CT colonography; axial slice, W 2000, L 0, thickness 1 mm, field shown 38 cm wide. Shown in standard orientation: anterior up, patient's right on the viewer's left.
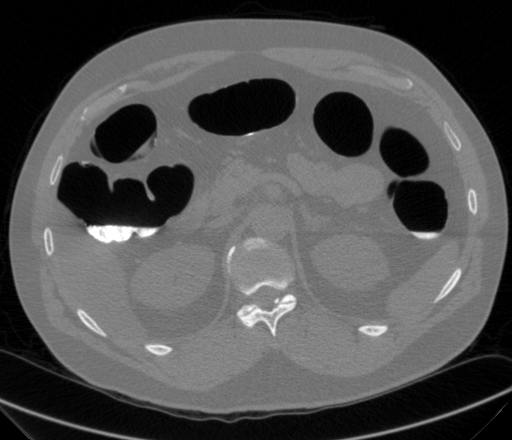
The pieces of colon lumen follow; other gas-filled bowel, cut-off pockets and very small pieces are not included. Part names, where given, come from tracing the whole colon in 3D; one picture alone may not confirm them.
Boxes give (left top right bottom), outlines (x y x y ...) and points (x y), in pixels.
The fluid lies against the posterior wall of the bowel, so the patient is supine (face up).
Level: about 14 cm above the top of the iliac crests. Colon lumen: 6 pieces.
1. Hepatic flexure, on the patient's right: outline (73 163 83 168 97 167 105 175 111 193 118 180 138 181 151 202 156 197 147 180 160 167 185 167 192 175 192 185 182 208 169 215 152 234 140 236 135 232 122 241 103 242 91 235 87 222 58 197 63 172); 3.6 cm wide; about 15% fluid, contrast-tagged, about 1030 HU, up to 19 mm deep, fluid at (88 217 159 242).
2. Transverse colon, on the patient's right: (95 105 155 161); 3.1 cm wide; gas-filled, no fluid.
3. Transverse colon, near the midline: (189 79 294 135); 3.8 cm wide; gas only.
4. Transverse colon, on the patient's left: (314 93 372 155); 4.1 cm wide; filled with gas.
5. Descending colon, on the patient's left: (380 129 427 176); 2.8 cm wide; no fluid.
6. Descending colon, on the patient's left: (389 181 446 238); 3.6 cm wide; 10% of it is fluid, contrast-tagged, about 560 HU, up to 7 mm deep, fluid at (410 229 439 238).